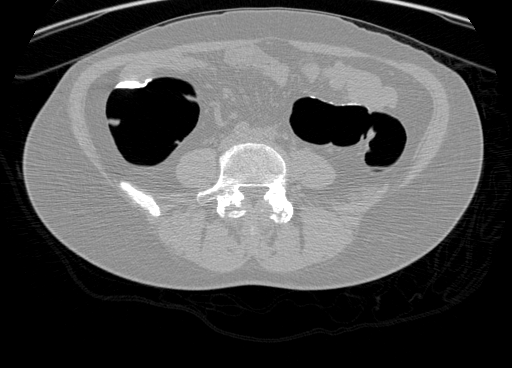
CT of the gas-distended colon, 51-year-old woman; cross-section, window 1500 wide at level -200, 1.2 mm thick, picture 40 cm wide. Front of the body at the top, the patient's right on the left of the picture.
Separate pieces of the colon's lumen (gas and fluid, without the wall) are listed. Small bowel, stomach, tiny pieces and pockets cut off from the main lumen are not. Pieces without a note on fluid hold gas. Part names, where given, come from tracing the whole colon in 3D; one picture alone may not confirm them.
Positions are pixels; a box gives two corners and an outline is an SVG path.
The fluid lies against the front wall of the bowel, so the patient is prone (face down).
The slice lies at the iliac crests. 2 separate pieces of colon lumen.
1. Cecum-ascending junction, on the patient's right: x1=106 y1=78 x2=198 y2=164; 5.2 cm wide; 5% of it is fluid, tagged bright, near 1980 HU, up to 8 mm deep, fluid at x1=116 y1=80 x2=149 y2=89.
2. Sigmoid-descending junction, on the patient's left: outline M302 98L317 99L336 107L360 106L370 115L380 113L396 119L405 134L400 154L386 165L366 162V153L371 151L369 143L377 133L372 125L364 138L362 133L356 142L348 145L330 140L315 143L301 138L295 133L290 117L294 103Z; 3.3 cm wide; gas, with bright residue at its wall.
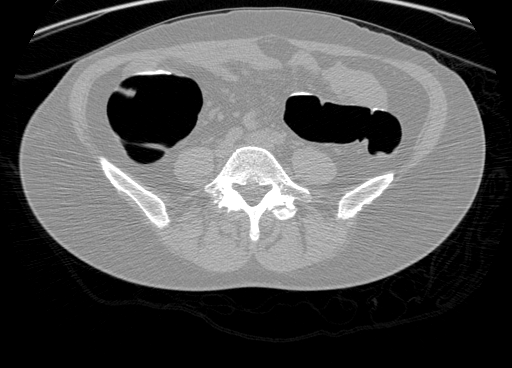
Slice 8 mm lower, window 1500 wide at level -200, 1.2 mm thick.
The open lumen of the colon shows in 3 places.
1. Cecum-ascending junction, on the patient's right: x1=107 y1=70 x2=202 y2=146; 5.1 cm wide; under 5% fluid, contrast-tagged, about 670 HU, up to 5 mm deep, fluid at x1=138 y1=70 x2=169 y2=75.
2. Cecum-ascending junction, on the patient's right: outline M126 144L161 151L162 154L153 161L143 163L137 161L129 155L125 147Z; 1.2 cm wide.
3. Sigmoid-descending junction, on the patient's left: outline M295 92L310 93L321 106L325 103L356 106L369 109L371 115L376 111L386 112L399 124V141L390 152L376 150L371 153L369 139L365 136L349 142L301 137L284 119L286 102Z; 3.0 cm wide; gas-filled; some tagged residue lies along the wall.
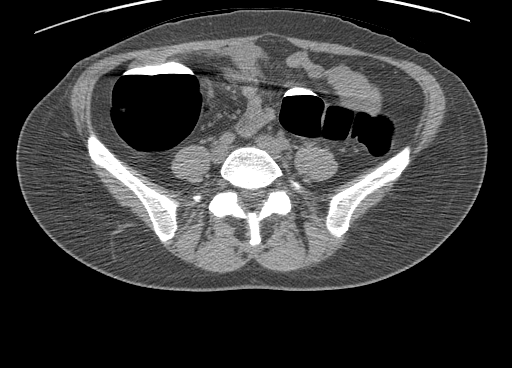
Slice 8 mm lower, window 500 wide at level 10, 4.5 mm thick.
Colon lumen: 4 pieces.
1. Cecum near the ascending colon, on the patient's right: x1=112 y1=63 x2=200 y2=149; 5.6 cm wide; about 10% fluid, tagged (1300 HU), up to 12 mm deep, fluid at x1=123 y1=63 x2=192 y2=77.
2. Sigmoid-descending junction, on the patient's left: x1=280 y1=89 x2=322 y2=136; 3.0 cm wide; 10% of it is fluid, contrast-tagged, about 1820 HU, up to 7 mm deep, fluid at x1=285 y1=89 x2=314 y2=97.
3. Sigmoid-descending junction, on the patient's left: x1=324 y1=108 x2=352 y2=138; 1.8 cm wide.
4. Sigmoid-descending junction, on the patient's left: x1=353 y1=114 x2=388 y2=154; 2.1 cm wide.